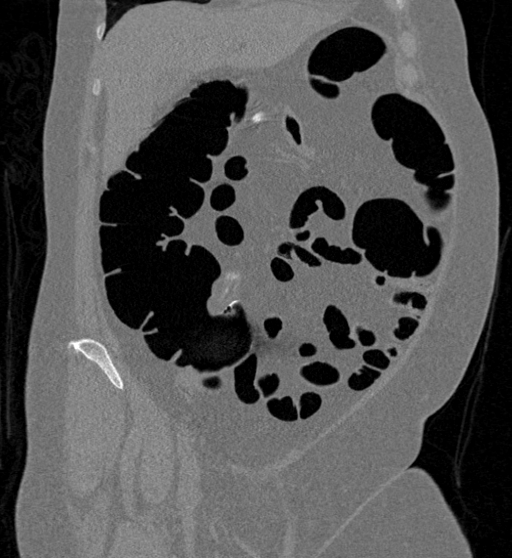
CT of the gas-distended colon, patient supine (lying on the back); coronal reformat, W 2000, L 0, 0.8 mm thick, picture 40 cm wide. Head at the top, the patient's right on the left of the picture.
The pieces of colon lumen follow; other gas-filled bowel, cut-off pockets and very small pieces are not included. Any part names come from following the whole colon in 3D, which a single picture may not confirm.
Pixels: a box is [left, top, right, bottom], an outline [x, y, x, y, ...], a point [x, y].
The open lumen of the colon shows in 6 places.
1. Stretch from the right colic (hepatic) flexure to the cecum-ascending junction, on the patient's right: outline [214, 81, 244, 89, 243, 114, 229, 113, 224, 147, 205, 155, 209, 178, 188, 177, 202, 188, 200, 206, 185, 217, 170, 205, 168, 215, 183, 227, 172, 236, 161, 232, 164, 238, 154, 244, 164, 252, 179, 240, 186, 256, 192, 246, 210, 253, 220, 271, 205, 301, 207, 313, 212, 317, 236, 301, 249, 326, 246, 352, 229, 365, 199, 370, 178, 365, 181, 347, 168, 359, 152, 351, 145, 335, 159, 331, 143, 328, 153, 310, 134, 328, 110, 304, 106, 277, 122, 269, 105, 272, 100, 228, 118, 223, 100, 219, 100, 201, 118, 173, 142, 178, 126, 166, 128, 158, 177, 105, 196, 98, 193, 90]; 5.1 cm wide; a trace of fluid.
2. Sigmoid colon, on the patient's left: [302, 361, 338, 384]; 1.7 cm wide; no fluid.
3. Splenic flexure running into the transverse colon, on the patient's left: [308, 28, 385, 80]; 3.5 cm wide; gas only.
4. Transverse colon, on the patient's left: outline [313, 79, 319, 81, 322, 84, 335, 85, 337, 88, 336, 95, 327, 96, 317, 91, 311, 83]; 0.9 cm wide; gas-filled, no fluid.
5. Transverse colon, on the patient's left: [353, 199, 440, 276]; 4.7 cm wide; gas-filled, no fluid.
6. Transverse colon, on the patient's left: outline [388, 94, 399, 94, 421, 105, 443, 135, 453, 167, 436, 176, 452, 176, 451, 186, 443, 190, 448, 198, 441, 206, 434, 206, 435, 202, 432, 203, 427, 194, 430, 186, 416, 179, 416, 170, 397, 160, 393, 138, 381, 137, 374, 126, 373, 106, 381, 96]; 3.9 cm wide; filled with gas.